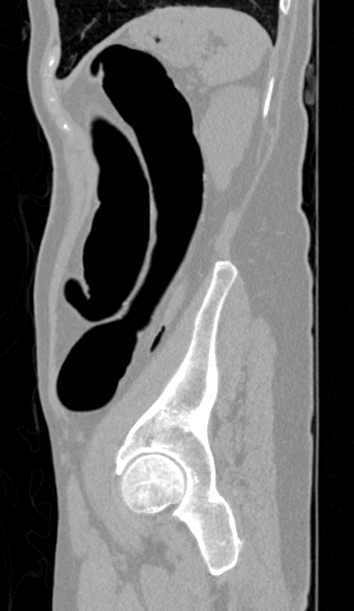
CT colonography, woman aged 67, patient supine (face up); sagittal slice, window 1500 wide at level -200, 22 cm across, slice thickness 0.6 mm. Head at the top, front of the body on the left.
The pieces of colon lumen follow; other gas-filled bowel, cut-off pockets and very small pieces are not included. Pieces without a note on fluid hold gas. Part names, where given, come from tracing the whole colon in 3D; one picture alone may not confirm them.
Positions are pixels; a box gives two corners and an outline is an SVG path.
The plane lies 8 cm left of the midline. 2 separate pieces of colon lumen.
| Part | Place | Width |
| --- | --- | --- |
| stretch from the junction of the sigmoid and descending colon to the splenic flexure | outline M112 45L151 55L187 103L191 132L202 164L201 204L183 257L147 323L136 331L130 359L112 396L98 408L74 410L67 408L58 395L60 370L84 334L127 314L145 283L158 237L154 187L135 130L103 87V63H98L95 74L91 70L94 59Z | 3.8 cm |
| transverse colon near the splenic flexure | outline M96 120L118 130L137 157L148 188V239L134 284L120 307L102 319L89 320L68 301L65 287L68 281H76L85 298L91 297L83 257L101 204V169L92 133Z | 3.7 cm |